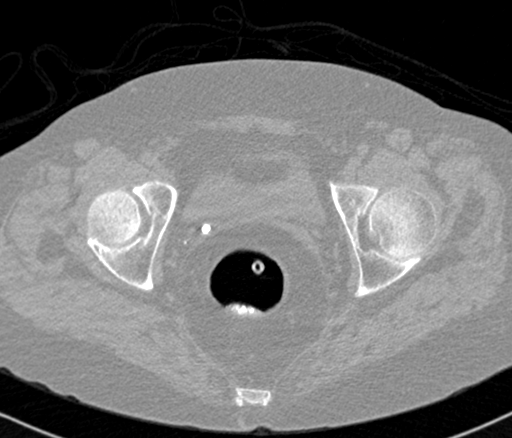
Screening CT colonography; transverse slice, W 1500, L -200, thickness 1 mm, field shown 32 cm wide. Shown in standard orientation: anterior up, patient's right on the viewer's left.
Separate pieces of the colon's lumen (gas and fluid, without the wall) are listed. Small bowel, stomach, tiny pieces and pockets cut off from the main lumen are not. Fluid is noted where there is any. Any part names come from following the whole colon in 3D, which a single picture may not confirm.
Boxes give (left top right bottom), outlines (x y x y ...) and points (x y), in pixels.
The fluid lies against the posterior wall of the bowel, so the patient is supine (lying on the back).
Level: about 13 cm below the top of the iliac crests. Colon lumen: one piece.
1. Rectum, near the midline: (211 252 282 314); 3.8 cm wide; about 10% fluid, contrast-tagged, about 370 HU, up to 9 mm deep, fluid at (224 301 262 314).